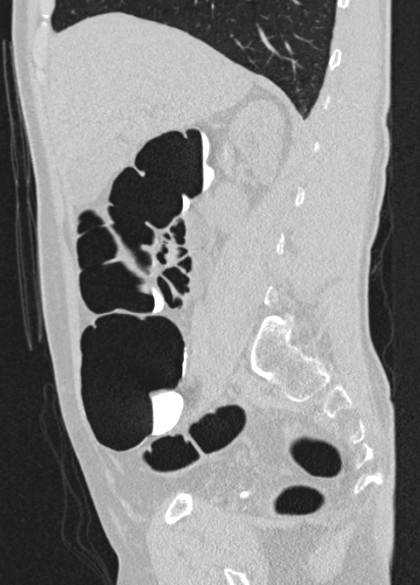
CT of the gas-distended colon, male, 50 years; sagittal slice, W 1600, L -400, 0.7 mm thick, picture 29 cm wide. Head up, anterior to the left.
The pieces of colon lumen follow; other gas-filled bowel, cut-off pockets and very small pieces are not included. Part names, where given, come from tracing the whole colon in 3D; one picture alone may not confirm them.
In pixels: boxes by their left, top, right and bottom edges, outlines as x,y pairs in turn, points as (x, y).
Position: supine (face up), as the fluid layers on the back side.
The plane lies 5 cm right of the midline. 7 separate pieces of colon lumen.
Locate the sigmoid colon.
(l=144, t=436, r=198, b=470), 2.3 cm wide, gas only; outline (226,406,238,406,243,411,244,423,242,428,227,444,219,449,205,452,191,435,190,427,205,416,214,415,218,409), 2.4 cm wide, filled with gas.
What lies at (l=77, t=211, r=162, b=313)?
Transverse colon, 3.1 cm wide, 5% of it is fluid, tagged bright, near 1020 HU, up to 8 mm deep, fluid at (l=152, t=290, r=162, b=312).
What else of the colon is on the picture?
Ascending colon near the cecum, (l=81, t=314, r=186, b=450), 5.7 cm wide, fluid fills about 10%, tagged bright, near 1960 HU, up to 23 mm deep, fluid at (l=150, t=398, r=182, b=435).
Transverse colon running into the hepatic flexure, outline (188,130,205,135,205,162,213,170,213,179,191,198,181,193,188,205,164,227,143,222,152,231,152,237,151,243,138,246,149,258,149,264,142,265,113,227,109,207,114,204,109,199,114,181,128,167,141,177,146,174,135,161,147,142,169,132,179,132,187,139), 4.2 cm wide, fluid fills about 5%, tagged (820 HU), up to 9 mm deep, fluid at (l=201, t=134, r=213, b=189) and (l=182, t=196, r=188, b=209).
Rectum, (l=276, t=487, r=322, b=514), 1.9 cm wide, gas-filled, no fluid.
Rectum, (l=292, t=439, r=340, b=475), 2.3 cm wide, filled with gas.